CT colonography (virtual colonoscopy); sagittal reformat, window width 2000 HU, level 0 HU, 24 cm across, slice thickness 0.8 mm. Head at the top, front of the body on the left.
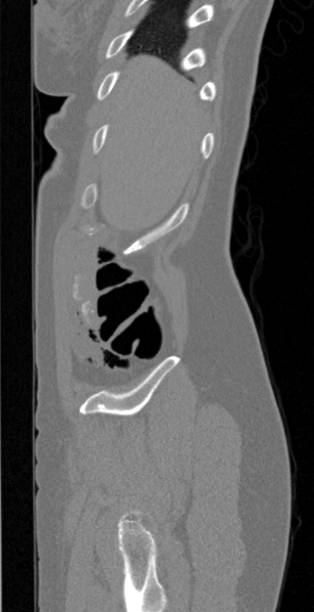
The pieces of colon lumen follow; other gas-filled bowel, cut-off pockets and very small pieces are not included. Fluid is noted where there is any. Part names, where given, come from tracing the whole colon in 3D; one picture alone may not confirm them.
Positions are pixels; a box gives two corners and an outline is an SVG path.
The fluid lies against the front wall of the bowel, so the patient is prone (face down).
The plane lies 12 cm right of the midline. Colon lumen: 2 pieces.
1. Cecum near the ascending colon: outline M87 249L112 254V262L130 272L125 279L108 286L110 291L142 281L148 292L135 311L100 343L88 342L72 328L73 322L81 317L77 309L80 303L72 295L77 286V273L67 269Z; 3.5 cm wide; about 50% fluid, untagged (60 HU), up to 36 mm deep, fluid at x1=67 y1=249 x2=112 y2=343.
2. Cecum: outline M150 307L160 332V344L154 355L140 357L135 354L140 342L138 337L132 341L130 352L123 354L114 350L112 342L138 316L144 312L147 313Z; 1.9 cm wide.